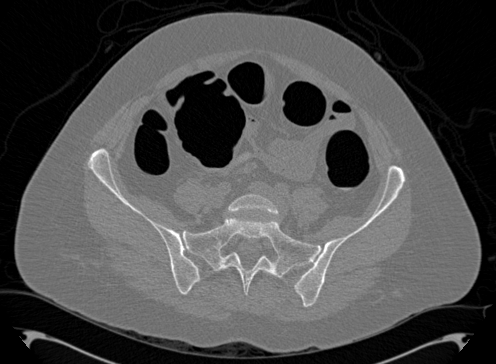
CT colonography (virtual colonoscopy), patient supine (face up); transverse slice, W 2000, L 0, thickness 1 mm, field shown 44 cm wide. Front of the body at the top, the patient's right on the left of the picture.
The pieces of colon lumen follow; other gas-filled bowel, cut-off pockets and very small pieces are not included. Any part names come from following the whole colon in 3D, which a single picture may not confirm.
Pixels: a box is [left, top, right, bottom], an outline [x, y, x, y, ...], a point [x, y].
The slice lies about 4 cm below the top of the iliac crests. Colon lumen: 5 pieces.
Sigmoid colon, on the patient's right, at [135, 110, 168, 174]: 2.8 cm wide, gas-filled, no fluid. Cecum, on the patient's right, at outline [207, 71, 213, 75, 202, 83, 209, 85, 220, 79, 225, 84, 221, 93, 234, 97, 244, 116, 240, 136, 231, 148, 231, 158, 218, 167, 204, 165, 183, 147, 175, 117, 185, 96, 180, 95, 172, 105, 166, 95, 186, 78]: 5.6 cm wide, no fluid. Sigmoid colon, near the midline, at [228, 62, 263, 103]: 2.9 cm wide, filled with gas. Sigmoid colon, on the patient's left, at [283, 82, 325, 125]: 3.5 cm wide, filled with gas. Sigmoid-descending junction, on the patient's left, at [326, 131, 368, 186]: 3.6 cm wide, no fluid.